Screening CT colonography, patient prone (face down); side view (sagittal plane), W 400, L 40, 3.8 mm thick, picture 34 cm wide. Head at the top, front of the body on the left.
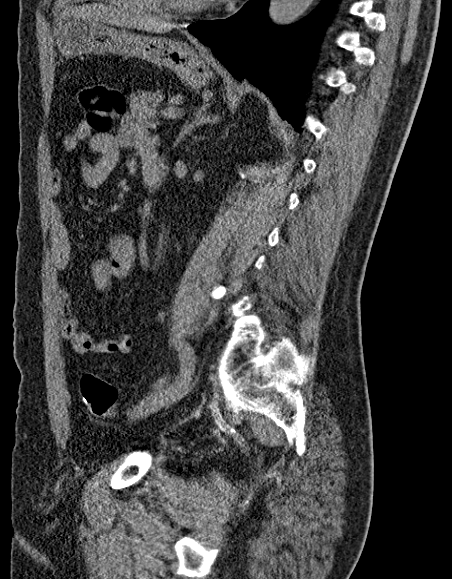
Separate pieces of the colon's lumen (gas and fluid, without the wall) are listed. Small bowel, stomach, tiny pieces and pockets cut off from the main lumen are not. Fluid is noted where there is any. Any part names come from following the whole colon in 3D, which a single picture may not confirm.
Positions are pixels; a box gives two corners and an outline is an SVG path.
The plane lies 4 cm left of the midline. 3 separate pieces of colon lumen.
1. Colonic loop: outline M87 375L102 382L106 386L111 387L116 392V395L111 403L99 413L94 411L92 401L86 398L82 389V380Z; 1.7 cm wide.
2. Colonic loop: x1=95 y1=97 x2=108 y2=109; 0.7 cm wide.
3. Colonic loop: x1=112 y1=92 x2=123 y2=110; 0.6 cm wide.